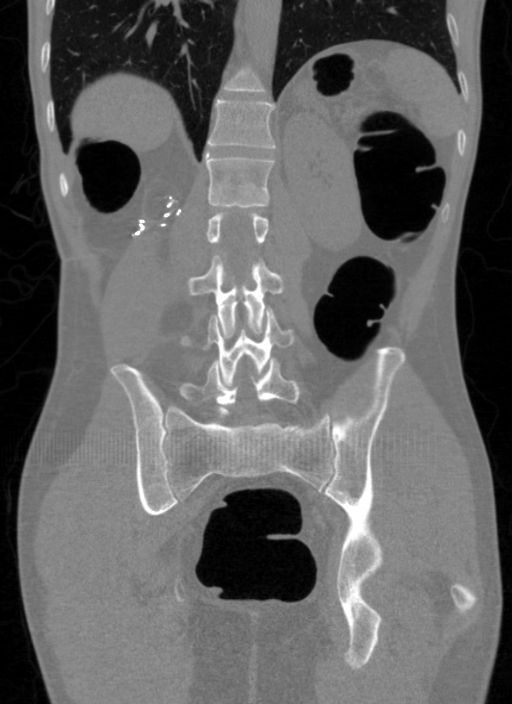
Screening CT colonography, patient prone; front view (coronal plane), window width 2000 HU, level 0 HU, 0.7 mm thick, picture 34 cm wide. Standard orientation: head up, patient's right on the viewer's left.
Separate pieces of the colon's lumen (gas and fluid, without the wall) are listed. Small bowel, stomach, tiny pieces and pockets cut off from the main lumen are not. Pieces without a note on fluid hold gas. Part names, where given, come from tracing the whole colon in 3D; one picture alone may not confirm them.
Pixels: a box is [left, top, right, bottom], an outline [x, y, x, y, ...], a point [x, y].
4 separate pieces of colon lumen.
1. Hepatic flexure running into the ascending colon, on the patient's right: [77, 141, 139, 211]; 3.8 cm wide.
2. Rectum near the sigmoid colon, near the midline: [196, 490, 315, 601]; 4.6 cm wide.
3. Descending colon, on the patient's left: [314, 257, 392, 359]; 3.5 cm wide.
4. Descending colon, on the patient's left: [354, 113, 444, 238]; 4.5 cm wide.